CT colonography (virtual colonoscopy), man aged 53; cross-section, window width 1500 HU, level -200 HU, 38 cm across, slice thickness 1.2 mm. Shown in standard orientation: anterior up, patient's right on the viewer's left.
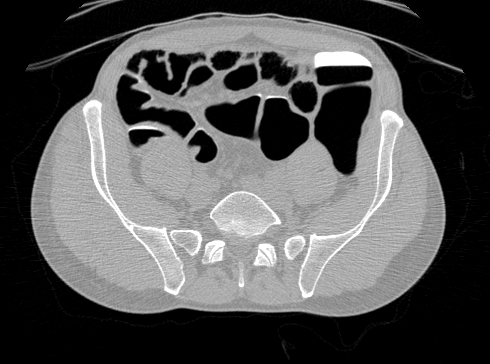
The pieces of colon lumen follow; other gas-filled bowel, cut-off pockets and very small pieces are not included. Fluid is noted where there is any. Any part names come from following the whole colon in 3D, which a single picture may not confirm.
Pixels: a box is [left, top, right, bottom], an outline [x, y, x, y, ...], a point [x, y].
Position: prone, as the fluid layers on the anterior side.
The slice lies about 6 cm below the top of the iliac crests. Colon lumen: 4 pieces.
| Part | Side | Place | Width | Content |
| --- | --- | --- | --- | --- |
| loop of colon | near the midline | [206, 96, 259, 137] | 2.4 cm | gas |
| loop of colon | on the patient's left | [259, 96, 308, 159] | 3.5 cm | gas |
| loop of colon | on the patient's left | [315, 51, 371, 84] | 2.5 cm | about 45% fluid, tagged bright, near 950 HU, up to 14 mm deep, fluid at [315, 51, 370, 68] |
| loop of colon | on the patient's left | [315, 86, 370, 173] | 3.5 cm | gas |